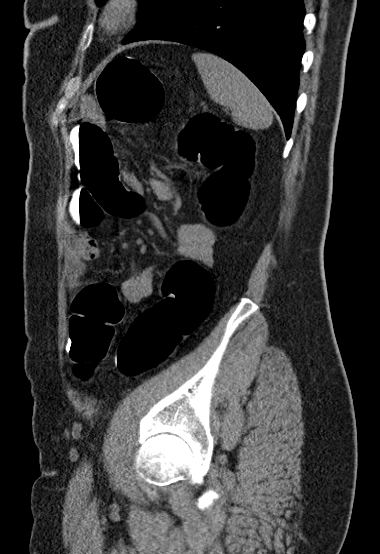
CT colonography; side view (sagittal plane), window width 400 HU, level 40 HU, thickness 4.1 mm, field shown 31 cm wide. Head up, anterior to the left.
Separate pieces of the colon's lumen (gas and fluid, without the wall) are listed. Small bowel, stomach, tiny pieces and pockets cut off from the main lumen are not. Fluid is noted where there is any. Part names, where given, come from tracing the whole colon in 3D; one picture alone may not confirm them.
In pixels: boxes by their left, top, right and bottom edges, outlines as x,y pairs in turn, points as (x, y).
Patient prone (lying on the front): fluid settles along the front wall.
The plane lies 9 cm left of the midline. Colon lumen: 6 pieces.
1. Sigmoid colon: (l=70, t=285, r=123, b=360); 2.9 cm wide; gas, with bright residue at its wall.
2. Transverse colon: outline (84,124,100,130,109,141,109,156,115,159,117,180,127,193,140,198,142,207,135,215,126,217,110,213,82,180,82,168,75,163,71,133,75,127); 2.9 cm wide; 10% of it is fluid, contrast-tagged, about 820 HU, up to 9 mm deep, fluid at (l=71, t=126, r=81, b=167).
3. Transverse colon: (l=71, t=189, r=101, b=223); 2.0 cm wide; 35% of it is fluid, contrast-tagged, about 620 HU, up to 9 mm deep, fluid at (l=71, t=189, r=81, b=221).
4. Splenic flexure: (l=97, t=58, r=162, b=121); 4.7 cm wide.
5. Descending colon near the sigmoid colon: outline (182,262,192,263,209,275,213,293,208,310,188,333,176,331,180,338,165,356,145,369,125,373,118,365,122,340,141,316,165,299,177,297,171,291,165,293,163,286,171,270); 3.8 cm wide.
6. Descending colon: outline (200,116,216,120,252,143,250,171,242,179,243,197,230,219,208,217,201,198,204,188,225,164,211,166,202,161,200,151,193,158,181,146,183,132); 3.2 cm wide.